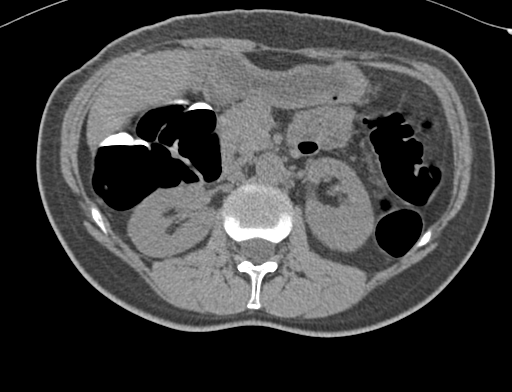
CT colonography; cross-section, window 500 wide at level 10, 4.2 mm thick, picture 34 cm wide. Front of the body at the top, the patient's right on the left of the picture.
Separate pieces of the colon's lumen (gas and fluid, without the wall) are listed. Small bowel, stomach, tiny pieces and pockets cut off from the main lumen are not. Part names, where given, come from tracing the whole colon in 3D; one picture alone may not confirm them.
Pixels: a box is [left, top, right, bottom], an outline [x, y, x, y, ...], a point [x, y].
Patient prone: fluid settles along the anterior wall.
Height: about 8 cm above the top of the iliac crests. Colon lumen: 4 pieces.
1. Hepatic flexure running into the ascending colon, on the patient's right: outline [120, 133, 144, 141, 148, 152, 153, 150, 153, 145, 164, 148, 169, 157, 181, 162, 196, 180, 186, 181, 180, 176, 176, 184, 157, 184, 126, 208, 112, 206, 105, 200, 112, 189, 102, 181, 97, 191, 94, 177, 102, 143]; 3.4 cm wide; 10% of it is fluid, tagged (860 HU), up to 10 mm deep, fluid at [101, 133, 145, 147].
2. Transverse colon running into the hepatic flexure, on the patient's right: outline [196, 104, 209, 106, 214, 116, 213, 127, 206, 133, 215, 138, 217, 145, 220, 170, 215, 178, 180, 152, 179, 136, 170, 144, 159, 139, 169, 125, 167, 118, 159, 125, 152, 139, 138, 133, 139, 123, 148, 113, 173, 110, 184, 115, 188, 113, 185, 107]; 2.0 cm wide; about 5% fluid, tagged bright, near 780 HU, up to 6 mm deep, fluid at [185, 104, 211, 112].
3. Transverse colon, on the patient's left: outline [391, 116, 398, 118, 399, 127, 407, 126, 410, 130, 410, 134, 402, 135, 399, 139, 403, 143, 413, 140, 421, 147, 420, 161, 414, 161, 410, 170, 412, 176, 419, 179, 424, 168, 432, 183, 421, 203, 406, 199, 392, 188, 383, 169, 381, 155, 371, 138, 381, 122]; 2.1 cm wide; gas-filled, no fluid.
4. Descending colon running into the left colic (splenic) flexure, on the patient's left: [377, 211, 420, 255]; 2.5 cm wide; filled with gas.
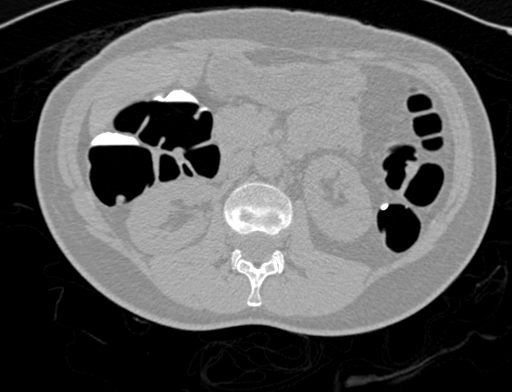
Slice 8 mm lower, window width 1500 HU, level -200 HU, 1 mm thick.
The open lumen of the colon shows in 9 places.
1. Hepatic flexure running into the ascending colon, on the patient's right: [89, 132, 153, 205]; 3.6 cm wide; fluid fills about 15%, tagged (1020 HU), up to 11 mm deep, fluid at [91, 132, 137, 147].
2. Transverse colon running into the hepatic flexure, on the patient's right: outline [175, 90, 182, 90, 196, 100, 197, 108, 191, 116, 194, 120, 200, 118, 202, 108, 210, 113, 209, 138, 189, 148, 217, 147, 218, 165, 211, 177, 196, 171, 185, 157, 187, 150, 184, 147, 162, 148, 166, 140, 164, 135, 155, 145, 139, 137, 150, 120, 149, 114, 135, 132, 115, 127, 115, 118, 124, 109, 140, 102, 153, 102, 155, 97, 165, 97]; 2.7 cm wide; fluid fills about 10%, contrast-tagged, about 940 HU, up to 10 mm deep, fluid at [154, 90, 196, 104].
3. Hepatic flexure, on the patient's right: [159, 155, 179, 180]; 1.2 cm wide; gas only.
4. Descending colon near the left colic (splenic) flexure, on the patient's left: [378, 205, 419, 251]; 2.2 cm wide; gas-filled; some tagged residue lies along the wall.
5. Transverse colon, on the patient's left: outline [403, 146, 408, 146, 414, 149, 412, 155, 415, 159, 406, 159, 404, 161, 404, 176, 400, 185, 398, 188, 392, 188, 386, 181, 388, 170, 384, 168, 383, 164, 395, 149]; 1.3 cm wide; gas-filled, no fluid.
6. Transverse colon, on the patient's left: [405, 164, 442, 205]; 1.9 cm wide; filled with gas.
7. Transverse colon, on the patient's left: [408, 95, 430, 111]; 1.0 cm wide; gas only.
8. Transverse colon, on the patient's left: [414, 114, 440, 135]; 1.2 cm wide; filled with gas.
9. Transverse colon, on the patient's left: [423, 138, 441, 149]; 0.8 cm wide; no fluid.
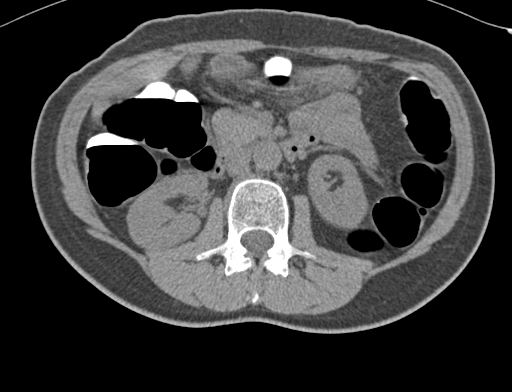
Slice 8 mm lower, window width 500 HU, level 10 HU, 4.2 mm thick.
The open lumen of the colon shows in 8 places.
1. Hepatic flexure running into the ascending colon, on the patient's right: [88, 133, 155, 204]; 3.6 cm wide; fluid fills about 10%, contrast-tagged, about 830 HU, up to 11 mm deep, fluid at [88, 133, 130, 149].
2. Transverse colon near the hepatic flexure, on the patient's right: outline [156, 83, 184, 90, 196, 100, 200, 112, 198, 127, 205, 139, 201, 146, 186, 155, 175, 154, 169, 145, 149, 144, 145, 134, 139, 139, 108, 127, 126, 102]; 3.7 cm wide; fluid fills about 15%, tagged bright, near 900 HU, up to 14 mm deep, fluid at [134, 83, 196, 103].
3. Transverse colon running into the hepatic flexure, on the patient's right: [193, 148, 213, 167]; 1.0 cm wide; no fluid.
4. Transverse colon, near the midline: [269, 58, 288, 79]; 1.3 cm wide; filled with fluid, contrast-tagged, about 980 HU.
5. Junction of the sigmoid and descending colon, on the patient's left: [355, 236, 375, 248]; 0.8 cm wide; gas only.
6. Descending colon near the left colic (splenic) flexure, on the patient's left: [374, 198, 417, 245]; 2.5 cm wide; no fluid.
7. Transverse colon, on the patient's left: [401, 83, 448, 151]; 2.5 cm wide; filled with gas.
8. Transverse colon, on the patient's left: [404, 165, 440, 205]; 2.0 cm wide; no fluid.